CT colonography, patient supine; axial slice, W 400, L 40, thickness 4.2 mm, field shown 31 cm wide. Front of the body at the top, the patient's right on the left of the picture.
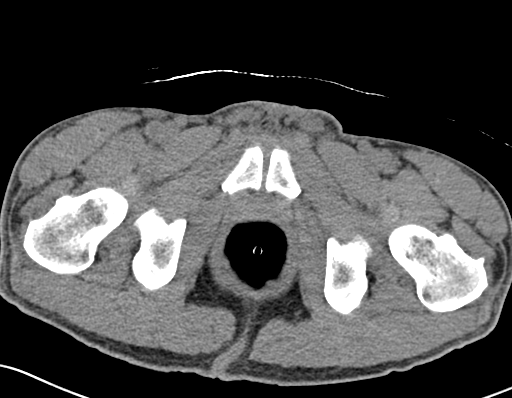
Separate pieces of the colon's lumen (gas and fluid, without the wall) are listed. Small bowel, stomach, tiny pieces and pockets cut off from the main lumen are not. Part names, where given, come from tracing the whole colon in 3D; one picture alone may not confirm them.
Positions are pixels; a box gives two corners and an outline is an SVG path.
Level: about 17 cm below the top of the iliac crests. One piece of colon lumen.
1. Rectum, near the midline: x1=229 y1=225 x2=283 y2=280; 3.0 cm wide; filled with gas.